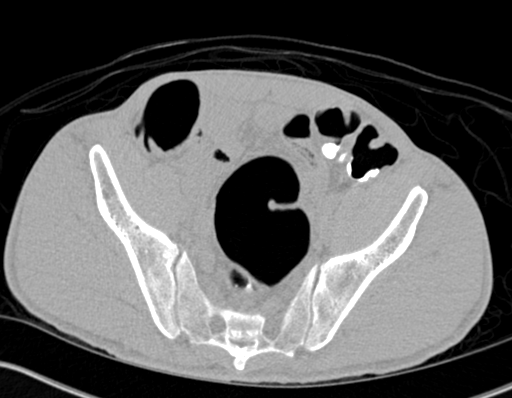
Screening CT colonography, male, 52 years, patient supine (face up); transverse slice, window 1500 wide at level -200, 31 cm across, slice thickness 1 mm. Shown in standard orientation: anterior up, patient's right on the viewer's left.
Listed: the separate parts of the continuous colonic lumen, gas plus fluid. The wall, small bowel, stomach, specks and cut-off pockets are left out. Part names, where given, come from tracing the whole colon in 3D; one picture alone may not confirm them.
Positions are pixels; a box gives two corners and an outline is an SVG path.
Level: about 8 cm below the iliac crests. 4 separate pieces of colon lumen.
Cecum, on the patient's right, at x1=144 y1=80 x2=198 y2=150: 3.0 cm wide, no fluid. Sigmoid colon near the rectum, near the midline, at x1=215 y1=157 x2=308 y2=284: 4.0 cm wide, gas only. Sigmoid colon, on the patient's left, at outline M335 108L340 111L343 124L346 127L350 125L352 114L358 120V124L352 131L347 132L340 137L322 133L319 130L316 122V117L330 109Z: 1.5 cm wide, filled with gas. Sigmoid colon, on the patient's left, at outline M367 126H371L377 134L367 143V147L370 150H376L388 144L396 150L397 154L394 161L391 164L382 165L376 175L360 181L352 175L353 149L358 136Z: 1.7 cm wide, fluid fills about 10%, tagged (1240 HU), fluid at x1=357 y1=167 x2=381 y2=181.
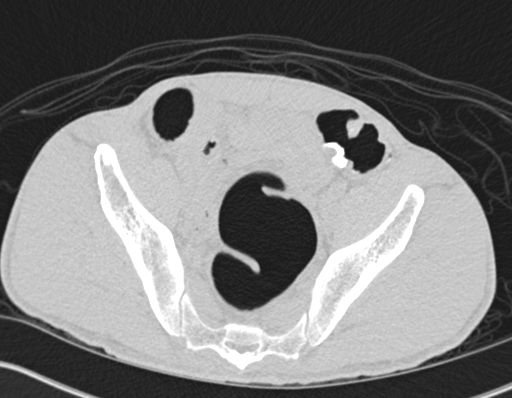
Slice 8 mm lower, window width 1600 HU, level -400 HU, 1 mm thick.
Colon lumen: 3 pieces.
Cecum, on the patient's right, at x1=153 y1=89 x2=192 y2=139: 2.2 cm wide, filled with gas. Sigmoid colon near the rectum, near the midline, at x1=213 y1=174 x2=316 y2=308: 4.3 cm wide, no fluid. Sigmoid colon, on the patient's left, at outline M349 110L357 116L349 117L345 122L347 138L349 140L357 137L365 124L372 125L377 133L376 140L384 147L379 162L362 172L354 168V162L346 157L345 148L342 145L340 144L339 148L326 145L317 122L319 115L323 113Z: 2.0 cm wide, 5% of it is fluid, tagged (1140 HU), up to 4 mm deep, fluid at x1=326 y1=142 x2=339 y2=148.
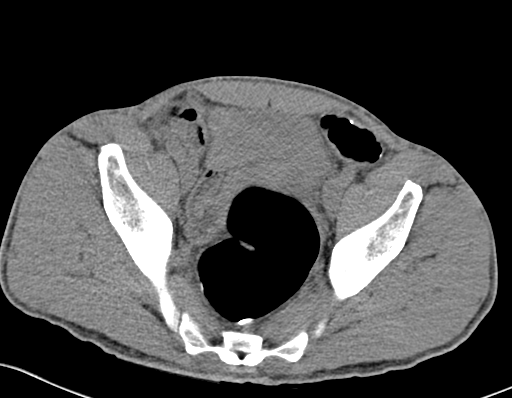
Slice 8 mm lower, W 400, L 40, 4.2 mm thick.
The open lumen of the colon shows in 2 places.
Sigmoid colon near the rectum, near the midline, at x1=201 y1=190 x2=318 y2=319: 3.9 cm wide, gas-filled; some tagged residue lies along the wall. Sigmoid colon, on the patient's left, at outline M340 120L347 121L350 125L359 130H364L372 137L373 147L375 148L377 146L380 149L375 159H373L370 154L363 158L351 155L342 150L330 137L331 129L335 123Z: 1.6 cm wide, gas-filled, no fluid.